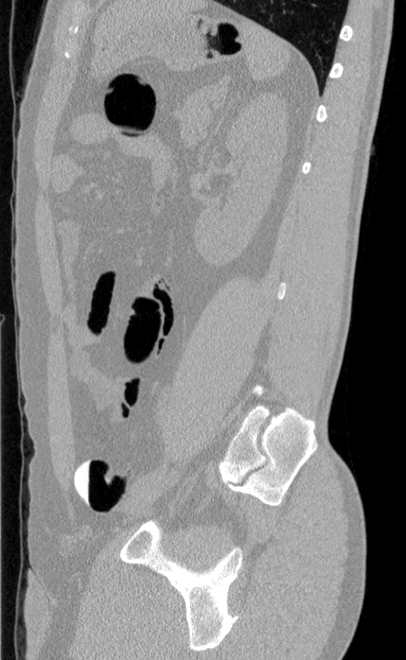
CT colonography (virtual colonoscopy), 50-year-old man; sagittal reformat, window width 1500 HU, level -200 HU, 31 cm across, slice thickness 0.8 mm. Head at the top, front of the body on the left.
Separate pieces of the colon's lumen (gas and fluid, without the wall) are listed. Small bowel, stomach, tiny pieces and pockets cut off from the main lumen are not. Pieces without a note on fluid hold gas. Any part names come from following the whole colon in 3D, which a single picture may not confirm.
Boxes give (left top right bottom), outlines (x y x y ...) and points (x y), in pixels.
The fluid lies against the anterior wall of the bowel, so the patient is prone (lying on the front).
The plane lies 5 cm left of the midline. The open lumen of the colon shows in 2 places.
Sigmoid colon at outline (88 461 98 461 106 465 102 476 107 486 112 484 115 476 124 483 116 502 106 510 95 509 90 503 86 503 75 486 75 472): 2.2 cm wide, 30% of it is fluid, tagged (690 HU), up to 14 mm deep, fluid at (74 461 91 502). Transverse colon near the left colic (splenic) flexure at (105 74 155 128): 3.2 cm wide.